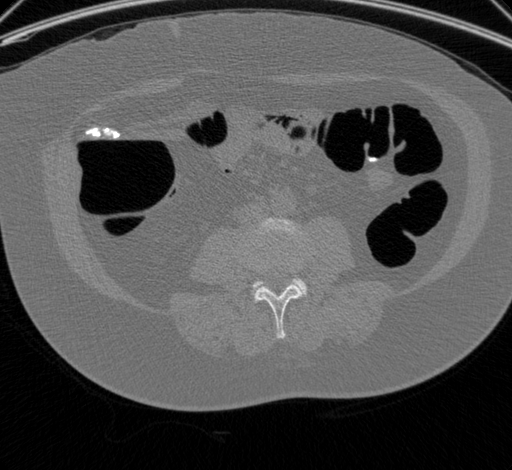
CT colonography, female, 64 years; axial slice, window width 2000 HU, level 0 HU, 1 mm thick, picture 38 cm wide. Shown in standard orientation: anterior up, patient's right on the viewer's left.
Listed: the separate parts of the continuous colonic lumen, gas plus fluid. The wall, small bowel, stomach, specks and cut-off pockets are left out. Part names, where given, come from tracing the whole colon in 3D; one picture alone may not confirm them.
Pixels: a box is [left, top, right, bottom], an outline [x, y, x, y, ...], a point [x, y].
Patient prone: fluid settles along the front wall.
Level: about 4 cm above the iliac crests. The open lumen of the colon shows in 6 places.
Cecum, on the patient's right, at [79, 127, 173, 213]: 5.5 cm wide, about 15% fluid, about 190 HU, up to 12 mm deep, fluid at [80, 127, 161, 142]. Hepatic flexure, on the patient's right, at [105, 218, 141, 234]: 1.1 cm wide, gas-filled, no fluid. Transverse colon, on the patient's right, at outline [216, 112, 221, 114, 223, 117, 225, 126, 225, 133, 221, 141, 212, 145, 207, 145, 205, 142, 201, 143, 197, 141, 188, 133, 188, 129, 195, 124, 201, 130, 201, 126, 203, 125, 202, 121, 206, 118, 209, 118, 211, 121, 213, 121]: 1.7 cm wide, filled with gas. Transverse colon, on the patient's left, at [324, 107, 388, 170]: 2.8 cm wide, gas, with bright residue at its wall. Descending colon, on the patient's left, at outline [428, 181, 439, 184, 446, 195, 439, 218, 419, 235, 403, 228, 402, 234, 414, 246, 412, 256, 404, 263, 393, 266, 382, 263, 373, 255, 368, 243, 368, 227, 390, 206, 409, 199, 411, 190]: 2.7 cm wide, gas only. Transverse colon, on the patient's left, at [393, 105, 441, 175]: 2.7 cm wide, no fluid.